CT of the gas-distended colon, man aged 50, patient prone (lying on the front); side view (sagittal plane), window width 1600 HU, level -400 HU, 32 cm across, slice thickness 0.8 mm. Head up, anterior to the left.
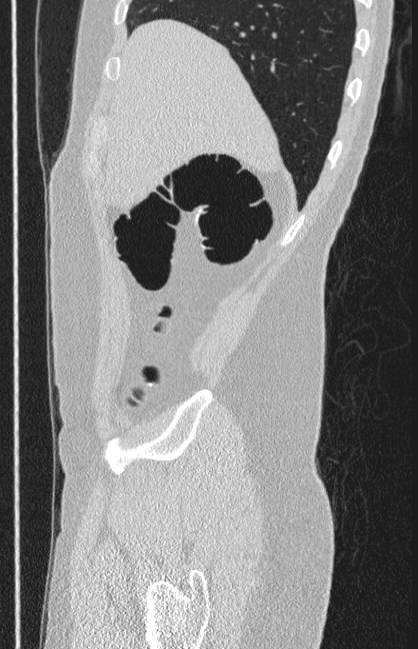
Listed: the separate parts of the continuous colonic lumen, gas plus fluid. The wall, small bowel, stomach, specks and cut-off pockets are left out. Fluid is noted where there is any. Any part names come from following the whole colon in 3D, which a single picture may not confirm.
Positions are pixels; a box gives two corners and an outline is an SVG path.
The plane lies 11 cm right of the midline. Colon lumen: 3 pieces.
1. Loop of colon: x1=114 y1=193 x2=179 y2=289; 4.1 cm wide.
2. Loop of colon: x1=144 y1=368 x2=156 y2=380; 0.8 cm wide.
3. Loop of colon: outline M202 155H215L216 162L219 155L236 160L240 168L235 172H249L261 188V197L248 206L256 208L265 201L270 209L268 232L262 239L256 237L240 259L224 263L210 260L205 251L214 249L203 243L209 237L202 234L199 223L210 205L200 203L189 211L174 199L172 173Z; 3.9 cm wide; gas-filled; some tagged residue lies along the wall.